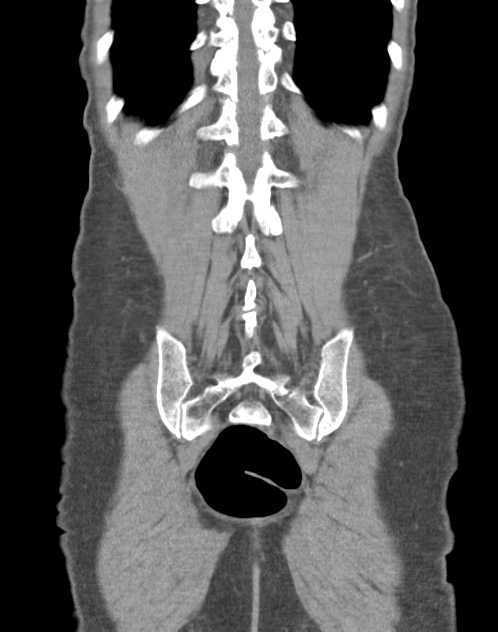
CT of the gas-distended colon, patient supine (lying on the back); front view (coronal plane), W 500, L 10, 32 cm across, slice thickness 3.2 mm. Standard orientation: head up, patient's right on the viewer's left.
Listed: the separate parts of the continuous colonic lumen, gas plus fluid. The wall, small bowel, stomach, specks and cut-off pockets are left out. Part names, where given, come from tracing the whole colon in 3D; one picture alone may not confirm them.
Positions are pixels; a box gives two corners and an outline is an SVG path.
One piece of colon lumen.
Rectum near the sigmoid colon, near the midline, at x1=197 y1=427 x2=299 y2=515: 3.0 cm wide, filled with gas.